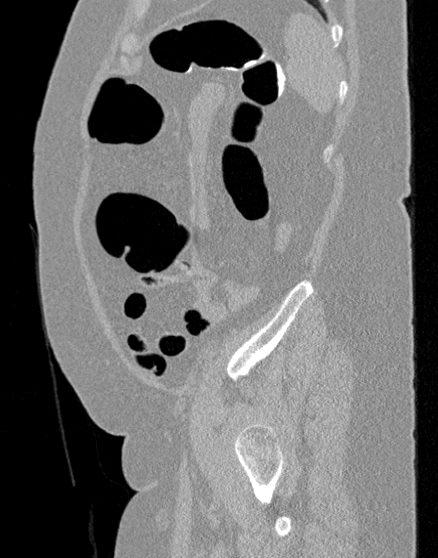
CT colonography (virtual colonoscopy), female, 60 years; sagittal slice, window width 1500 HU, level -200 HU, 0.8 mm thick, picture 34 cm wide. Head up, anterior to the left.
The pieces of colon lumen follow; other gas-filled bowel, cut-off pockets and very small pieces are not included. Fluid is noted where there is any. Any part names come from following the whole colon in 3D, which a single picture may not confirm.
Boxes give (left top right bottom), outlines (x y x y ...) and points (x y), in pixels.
Position: supine (face up), as the fluid layers on the back side.
The plane lies 12 cm left of the midline. The open lumen of the colon shows in 6 places.
1. Transverse colon: (88 78 162 143); 4.5 cm wide.
2. Transverse colon: (96 192 187 271); 4.1 cm wide.
3. Left colic (splenic) flexure: (150 20 261 72); 3.6 cm wide; gas-filled; some tagged residue lies along the wall.
4. Descending colon: (222 145 267 219); 3.0 cm wide.
5. Descending colon: (232 103 261 141); 1.8 cm wide.
6. Descending colon near the left colic (splenic) flexure: (242 61 284 103); 2.9 cm wide; fluid fills about 15%, contrast-tagged, about 880 HU, up to 9 mm deep, fluid at (273 62 284 95).